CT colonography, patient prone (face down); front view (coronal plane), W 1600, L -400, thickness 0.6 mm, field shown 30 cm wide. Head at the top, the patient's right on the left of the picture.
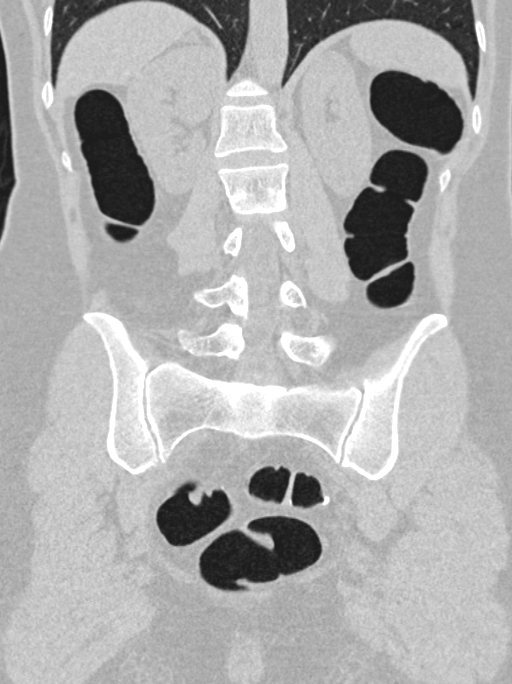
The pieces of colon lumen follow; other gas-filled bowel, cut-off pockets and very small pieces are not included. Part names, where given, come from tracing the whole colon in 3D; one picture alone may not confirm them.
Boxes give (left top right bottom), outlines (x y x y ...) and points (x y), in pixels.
Colon lumen: 9 pieces.
1. Hepatic flexure running into the ascending colon, on the patient's right: outline (92 90 106 91 120 105 132 144 151 180 152 209 139 224 107 215 97 200 75 116 79 98); 3.3 cm wide; filled with gas.
2. Ascending colon, on the patient's right: (107 224 136 239); 0.8 cm wide; filled with gas.
3. Sigmoid colon, on the patient's right: outline (185 485 193 485 193 488 186 492 187 499 195 507 202 503 204 496 210 498 213 491 222 491 229 508 223 521 213 529 187 544 175 545 162 533 157 515 162 505); 2.5 cm wide; no fluid.
4. Rectum near the sigmoid colon, near the midline: outline (279 516 298 520 314 531 320 545 317 559 299 570 279 572 276 578 267 581 237 578 233 582 238 589 224 589 207 581 200 564 207 547 222 535 237 531 272 552 275 543 270 532 252 529 249 524); 2.7 cm wide; gas-filled, no fluid.
5. Sigmoid colon, near the midline: (249 467 289 501); 1.7 cm wide; filled with gas.
6. Sigmoid colon, on the patient's left: (292 474 322 506); 1.5 cm wide; filled with gas.
7. Descending colon, on the patient's left: outline (394 150 415 154 426 167 417 200 404 199 412 208 403 233 406 256 361 279 352 271 345 250 346 240 355 235 346 230 345 220 365 188 376 193 386 190 384 185 372 182 371 175 376 162); 3.2 cm wide; filled with gas.
8. Descending colon, on the patient's left: outline (408 262 412 265 413 278 410 291 403 301 391 306 381 306 373 302 368 295 369 285 382 277 388 276 394 270); 1.8 cm wide; gas only.
9. Descending colon, on the patient's left: (371 71 462 152); 3.6 cm wide; gas-filled, no fluid.